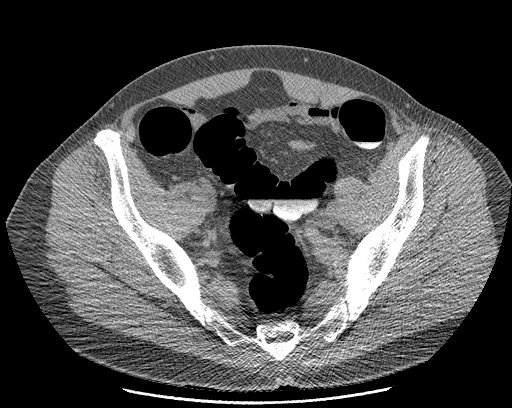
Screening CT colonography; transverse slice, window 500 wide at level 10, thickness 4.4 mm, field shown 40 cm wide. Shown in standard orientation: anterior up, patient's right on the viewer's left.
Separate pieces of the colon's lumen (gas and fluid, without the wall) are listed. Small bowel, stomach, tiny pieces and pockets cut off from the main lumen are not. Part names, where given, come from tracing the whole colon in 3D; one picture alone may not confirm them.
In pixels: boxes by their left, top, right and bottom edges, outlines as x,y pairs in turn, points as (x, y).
Position: supine (lying on the back), as the fluid layers on the back side.
The slice lies about 11 cm below the iliac crests. Colon lumen: 4 pieces.
1. Colonic loop, on the patient's right: (l=140, t=108, r=190, b=154); 3.4 cm wide; filled with gas.
2. Colonic loop, across the midline: outline (222,115,241,123,243,131,236,132,233,140,244,142,236,151,250,149,255,157,251,165,258,163,266,168,277,179,275,189,280,183,291,188,293,180,316,165,326,163,332,168,330,179,320,179,323,185,314,210,292,221,271,211,259,211,236,193,240,181,237,178,224,181,214,172,218,161,212,165,204,163,195,147,197,134); 3.0 cm wide; about 20% fluid, about 180 HU, up to 21 mm deep, fluid at (l=243, t=195, r=319, b=221).
3. Colonic loop, near the midline: outline (242,212,264,220,272,218,286,226,283,236,293,239,293,247,299,251,306,271,302,291,293,302,265,310,252,297,250,285,254,279,264,276,271,281,275,275,254,264,263,255,262,249,251,255,236,243,232,222); 2.7 cm wide; no fluid.
4. Colonic loop, on the patient's left: (l=340, t=100, r=384, b=140); 2.9 cm wide; filled with gas.